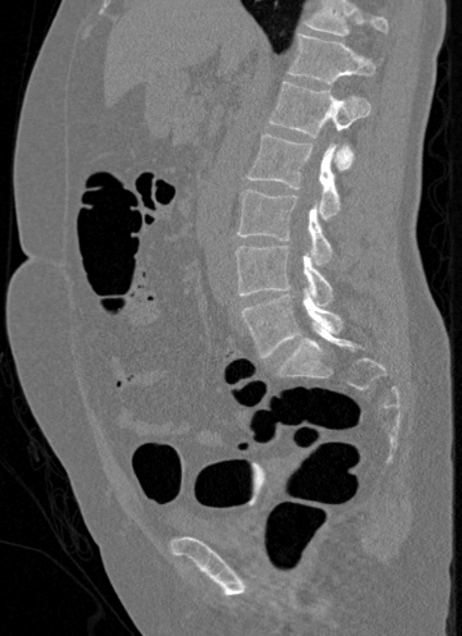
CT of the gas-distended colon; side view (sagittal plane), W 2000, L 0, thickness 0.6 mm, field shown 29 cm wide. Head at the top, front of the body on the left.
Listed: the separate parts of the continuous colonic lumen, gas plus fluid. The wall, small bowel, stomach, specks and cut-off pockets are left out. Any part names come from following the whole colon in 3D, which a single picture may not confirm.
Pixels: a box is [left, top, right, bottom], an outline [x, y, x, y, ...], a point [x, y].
The fluid lies against the back wall of the bowel, so the patient is supine.
The plane lies in the midline. Colon lumen: 7 pieces.
| Part | Place | Width | Content |
| --- | --- | --- | --- |
| transverse colon | [78, 173, 141, 295] | 3.2 cm | gas only |
| transverse colon | [102, 298, 122, 310] | 0.7 cm | gas only |
| sigmoid colon | [133, 444, 180, 503] | 2.8 cm | gas-filled, no fluid |
| sigmoid colon | [195, 459, 264, 506] | 2.7 cm | 15% of it is fluid, contrast-tagged, about 580 HU, up to 11 mm deep, fluid at [248, 462, 264, 497] |
| sigmoid colon | outline [295, 388, 318, 388, 345, 395, 359, 408, 356, 423, 346, 428, 328, 428, 307, 419, 297, 424, 278, 420, 273, 425, 273, 434, 269, 439, 255, 439, 256, 433, 251, 425, 256, 412, 271, 411, 274, 397, 280, 399, 285, 390] | 2.2 cm | gas-filled, no fluid |
| rectum | [266, 503, 324, 567] | 2.8 cm | gas-filled, no fluid |
| rectum near the sigmoid colon | [288, 443, 358, 503] | 3.0 cm | gas-filled, no fluid |